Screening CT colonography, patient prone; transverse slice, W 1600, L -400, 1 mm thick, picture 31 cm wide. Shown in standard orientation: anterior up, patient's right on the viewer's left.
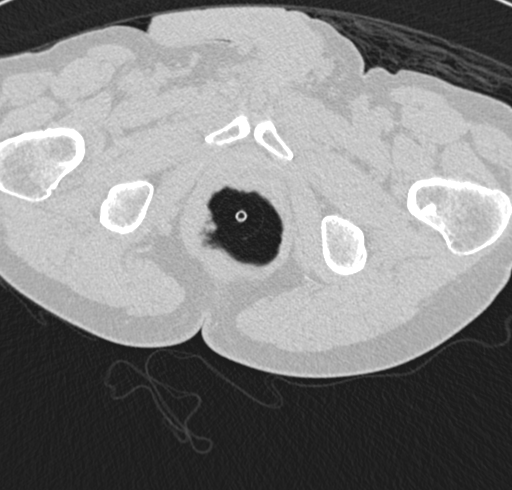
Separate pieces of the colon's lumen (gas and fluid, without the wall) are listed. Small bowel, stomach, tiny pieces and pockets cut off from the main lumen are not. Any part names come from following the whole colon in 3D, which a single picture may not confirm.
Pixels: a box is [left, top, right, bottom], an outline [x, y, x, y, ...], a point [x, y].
Level: about 19 cm below the iliac crests. Colon lumen: one piece.
1. Rectum, near the midline: [209, 188, 281, 263]; 3.7 cm wide; no fluid.